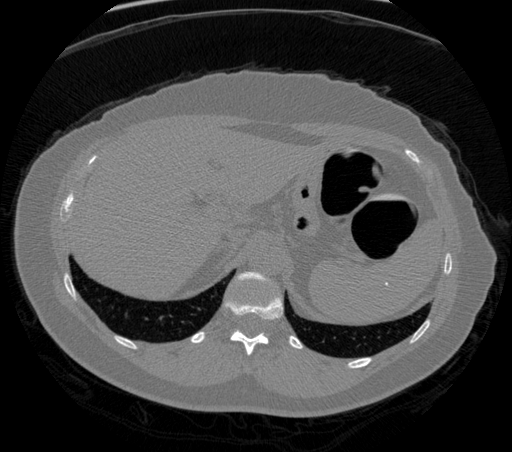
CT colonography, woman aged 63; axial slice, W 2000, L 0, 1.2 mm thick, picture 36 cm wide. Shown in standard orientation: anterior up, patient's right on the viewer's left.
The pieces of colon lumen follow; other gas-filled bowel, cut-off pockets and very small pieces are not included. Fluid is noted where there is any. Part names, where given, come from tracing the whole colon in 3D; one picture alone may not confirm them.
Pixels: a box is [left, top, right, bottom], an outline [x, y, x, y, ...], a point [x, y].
The fluid lies against the front wall of the bowel, so the patient is prone (lying on the front).
Height: about 14 cm above the iliac crests. The open lumen of the colon shows in 2 places.
Splenic flexure running into the transverse colon, on the patient's left, at [321, 153, 376, 215]: 2.7 cm wide. Descending colon near the splenic flexure, on the patient's left, at [352, 194, 415, 258]: 3.6 cm wide, 5% of it is fluid, tagged (330 HU), up to 6 mm deep, fluid at [373, 194, 405, 201].